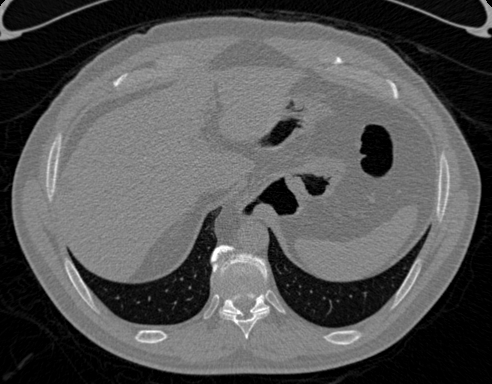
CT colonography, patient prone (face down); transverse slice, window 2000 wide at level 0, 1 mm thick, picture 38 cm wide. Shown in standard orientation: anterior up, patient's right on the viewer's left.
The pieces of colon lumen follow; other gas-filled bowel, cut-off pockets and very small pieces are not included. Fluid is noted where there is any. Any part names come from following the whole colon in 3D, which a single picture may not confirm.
Boxes give (left top right bottom), outlines (x y x y ...) and points (x y), in pixels.
Level: about 19 cm above the iliac crests. One piece of colon lumen.
Splenic flexure, on the patient's left, at (360 125 391 175): 2.2 cm wide.